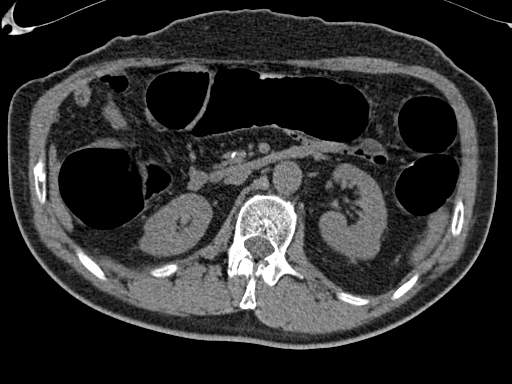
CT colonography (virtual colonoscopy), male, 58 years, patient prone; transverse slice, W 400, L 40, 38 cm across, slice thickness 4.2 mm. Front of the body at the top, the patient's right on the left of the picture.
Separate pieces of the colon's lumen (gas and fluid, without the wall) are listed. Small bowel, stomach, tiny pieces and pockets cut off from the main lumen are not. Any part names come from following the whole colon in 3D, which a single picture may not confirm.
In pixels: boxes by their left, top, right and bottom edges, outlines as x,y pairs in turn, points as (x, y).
Height: about 9 cm above the top of the iliac crests. 5 separate pieces of colon lumen.
1. Upper cecum or lowest ascending colon, on the patient's right: (l=60, t=150, r=140, b=226); 4.8 cm wide; gas-filled, no fluid.
2. Transverse colon, on the patient's right: (l=147, t=73, r=206, b=127); 3.6 cm wide; gas-filled, no fluid.
3. Transverse colon, across the midline: (l=199, t=70, r=367, b=140); 4.1 cm wide; gas-filled, no fluid.
4. Descending colon, on the patient's left: (l=397, t=156, r=455, b=212); 3.0 cm wide; gas only.
5. Transverse colon, on the patient's left: (l=399, t=98, r=455, b=150); 3.8 cm wide; gas-filled, no fluid.